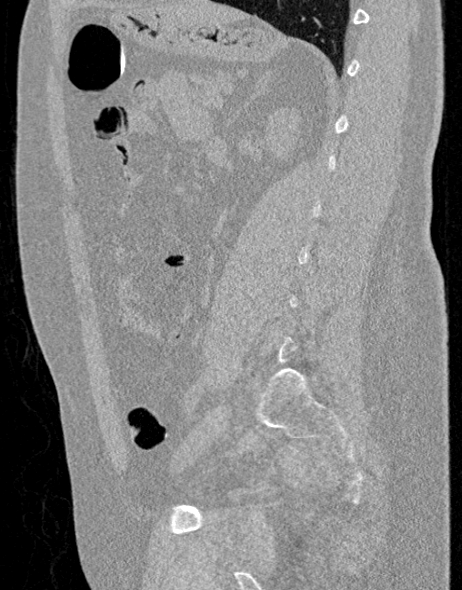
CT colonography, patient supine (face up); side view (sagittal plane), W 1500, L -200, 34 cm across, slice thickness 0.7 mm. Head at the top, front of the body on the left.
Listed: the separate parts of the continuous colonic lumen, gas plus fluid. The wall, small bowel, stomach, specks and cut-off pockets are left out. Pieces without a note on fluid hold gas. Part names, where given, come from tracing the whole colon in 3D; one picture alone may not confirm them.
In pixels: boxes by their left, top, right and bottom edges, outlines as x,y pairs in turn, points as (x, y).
The plane lies 4 cm left of the midline. 2 separate pieces of colon lumen.
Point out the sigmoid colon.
Outline (140,408,148,412,155,421,164,428,164,432,162,434,163,438,149,448,143,448,135,441,141,427,136,427,133,424,130,424,129,421,129,414,133,410), 1.7 cm wide.
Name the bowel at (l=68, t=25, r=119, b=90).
Transverse colon, 3.7 cm wide, gas, with bright residue at its wall.